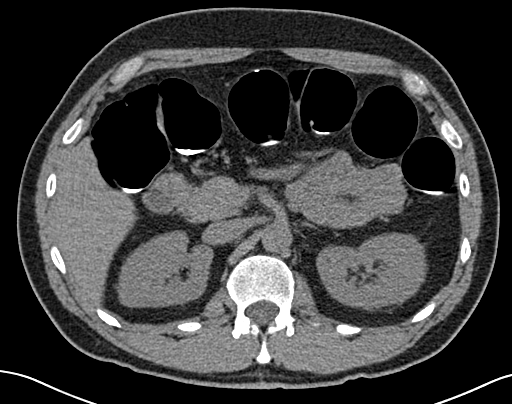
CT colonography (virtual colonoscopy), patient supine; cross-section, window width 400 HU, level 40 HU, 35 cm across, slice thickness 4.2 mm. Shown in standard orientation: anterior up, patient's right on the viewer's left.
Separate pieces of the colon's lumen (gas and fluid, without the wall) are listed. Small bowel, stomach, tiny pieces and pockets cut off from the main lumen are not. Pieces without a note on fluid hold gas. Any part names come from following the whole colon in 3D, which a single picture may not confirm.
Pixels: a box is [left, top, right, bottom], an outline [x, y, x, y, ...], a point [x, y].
The slice lies about 12 cm above the iliac crests. Colon lumen: 7 pieces.
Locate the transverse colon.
Near the midline, [230, 71, 285, 141], 3.7 cm wide; near the midline, [291, 73, 305, 97], 0.8 cm wide; on the patient's left, [302, 70, 354, 130], 3.2 cm wide; on the patient's left, [353, 87, 416, 156], 3.8 cm wide.
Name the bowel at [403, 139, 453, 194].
Descending colon, 3.3 cm wide, 5% of it is fluid, contrast-tagged, about 250 HU, up to 4 mm deep, fluid at [422, 189, 442, 194].
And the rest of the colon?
Hepatic flexure running into the ascending colon, on the patient's right, outline [146, 89, 154, 90, 153, 122, 163, 137, 162, 145, 168, 157, 142, 189, 128, 192, 101, 166, 93, 130, 108, 107, 122, 102, 128, 108, 131, 103, 127, 98], 4.4 cm wide, a little fluid, tagged bright, near 650 HU, up to 5 mm deep, fluid at [123, 186, 142, 192].
Hepatic flexure, on the patient's right, [160, 80, 219, 154], 3.2 cm wide, 5% of it is fluid, contrast-tagged, about 1480 HU, up to 6 mm deep, fluid at [177, 147, 202, 154].
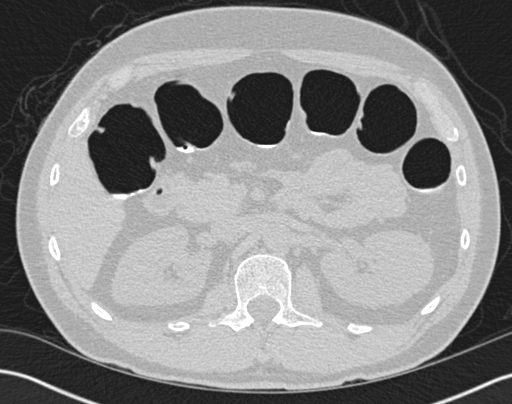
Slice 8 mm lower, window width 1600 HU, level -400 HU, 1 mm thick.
Colon lumen: 6 pieces.
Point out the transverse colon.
On the patient's right, [155, 81, 222, 152], 3.7 cm wide, about 5% fluid, contrast-tagged, about 540 HU, fluid at [177, 142, 202, 152]; near the midline, [227, 73, 292, 143], 4.0 cm wide, gas-filled; some tagged residue lies along the wall; on the patient's left, [301, 70, 359, 134], 3.7 cm wide, gas-filled; some tagged residue lies along the wall; on the patient's left, [357, 85, 415, 152], 3.6 cm wide.
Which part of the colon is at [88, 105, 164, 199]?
Hepatic flexure running into the ascending colon, 3.9 cm wide, a little fluid, tagged (460 HU), fluid at [112, 188, 143, 199].
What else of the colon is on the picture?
Descending colon, on the patient's left, [403, 138, 449, 192], 3.1 cm wide, 5% of it is fluid, contrast-tagged, about 210 HU, fluid at [415, 184, 442, 192].
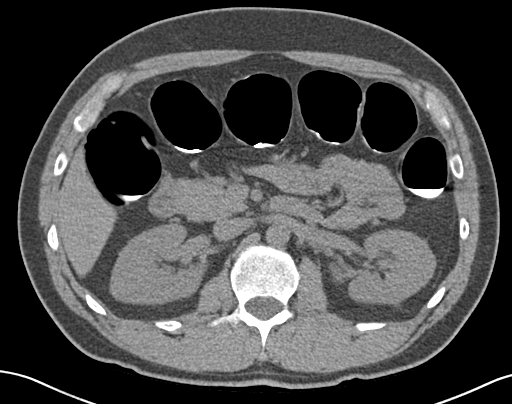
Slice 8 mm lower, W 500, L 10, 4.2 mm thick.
The open lumen of the colon shows in 6 places.
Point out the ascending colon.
On the patient's right, [86, 114, 159, 199], 3.9 cm wide, a little fluid, contrast-tagged, about 660 HU, up to 5 mm deep, fluid at [125, 193, 141, 199].
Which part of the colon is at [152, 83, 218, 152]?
Transverse colon near the hepatic flexure, 3.7 cm wide, a little fluid, contrast-tagged, about 830 HU, up to 6 mm deep, fluid at [176, 145, 200, 152].
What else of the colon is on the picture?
Transverse colon, near the midline, [225, 75, 290, 144], 4.1 cm wide, gas-filled; some tagged residue lies along the wall.
Transverse colon, on the patient's left, [299, 72, 360, 140], 3.7 cm wide.
Transverse colon, on the patient's left, [362, 84, 415, 150], 3.5 cm wide.
Descending colon, on the patient's left, [404, 139, 445, 196], 2.9 cm wide, 10% of it is fluid, tagged (1160 HU), up to 8 mm deep, fluid at [409, 186, 442, 196].